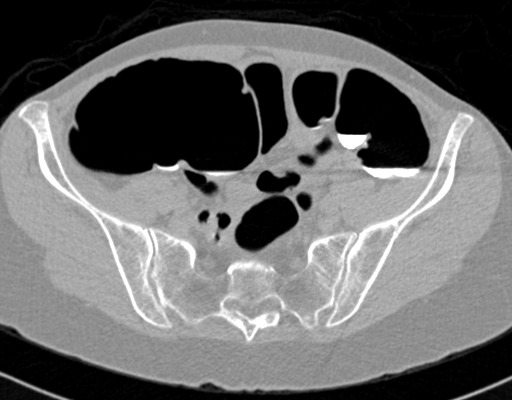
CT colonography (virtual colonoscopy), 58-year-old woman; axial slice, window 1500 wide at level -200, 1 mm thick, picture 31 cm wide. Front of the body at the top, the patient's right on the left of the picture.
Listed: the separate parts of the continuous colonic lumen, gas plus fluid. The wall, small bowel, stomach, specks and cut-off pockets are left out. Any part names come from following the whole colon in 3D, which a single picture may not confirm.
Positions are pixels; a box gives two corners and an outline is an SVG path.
Patient supine: fluid settles along the back wall.
The slice lies about 6 cm below the top of the iliac crests. 6 separate pieces of colon lumen.
1. Loop of colon, on the patient's right: x1=70 y1=58 x2=258 y2=175; 6.3 cm wide; under 5% fluid, tagged bright, near 330 HU, up to 4 mm deep, fluid at x1=158 y1=159 x2=182 y2=170 and x1=207 y1=170 x2=236 y2=175.
2. Loop of colon, on the patient's right: x1=185 y1=171 x2=215 y2=192; 0.7 cm wide; filled with gas.
3. Loop of colon, near the midline: x1=236 y1=197 x2=297 y2=249; 2.3 cm wide; filled with gas.
4. Loop of colon, on the patient's left: x1=293 y1=71 x2=336 y2=126; 2.5 cm wide; gas only.
5. Loop of colon, on the patient's left: x1=297 y1=194 x2=309 y2=209; 0.7 cm wide; filled with gas.
6. Loop of colon, on the patient's left: x1=336 y1=69 x2=428 y2=176; 3.5 cm wide; fluid fills about 10%, tagged (1330 HU), up to 7 mm deep, fluid at x1=339 y1=134 x2=366 y2=147 and x1=367 y1=166 x2=419 y2=176.